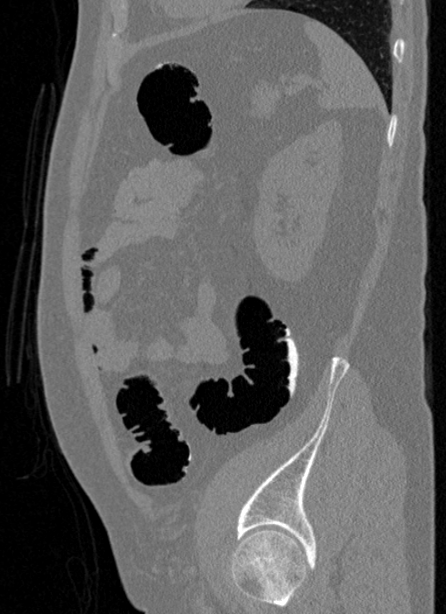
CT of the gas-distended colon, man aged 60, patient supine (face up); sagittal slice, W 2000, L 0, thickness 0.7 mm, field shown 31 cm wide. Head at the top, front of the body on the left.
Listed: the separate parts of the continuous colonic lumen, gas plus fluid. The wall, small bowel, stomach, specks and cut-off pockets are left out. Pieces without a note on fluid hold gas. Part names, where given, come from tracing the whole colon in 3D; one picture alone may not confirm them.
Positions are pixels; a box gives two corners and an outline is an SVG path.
The plane lies 9 cm left of the midline. 3 separate pieces of colon lumen.
| Part | Place | Width | Content |
| --- | --- | --- | --- |
| sigmoid colon | outline M133 378H146L157 391L162 401L156 406L165 414L161 419L170 424L169 430L178 432L176 439L187 446V464L181 467L183 475L176 481L144 483L133 472L134 455L152 450L149 438L136 439L145 433L143 430L133 432L140 425L128 429L123 419L127 413L120 412L117 406L118 393L121 389L127 390L129 385L125 381Z | 2.5 cm | gas |
| descending colon near the left colic (splenic) flexure | x1=137 y1=65 x2=211 y2=154 | 3.5 cm | gas |
| descending colon near the sigmoid colon | outline M248 296L265 303L271 315L267 323L276 320L285 326L284 334L275 341L285 342L286 354L280 360L288 364L287 383L283 385L288 398L266 422L217 433L215 426L209 429L201 422L197 416L200 404L193 408L190 400L198 386L210 379H224L226 396L230 398L235 395L232 381L236 377L254 384L245 369H254L256 365L243 361L250 348L242 347L237 325L240 303Z | 2.7 cm | gas-filled; some tagged residue lies along the wall |